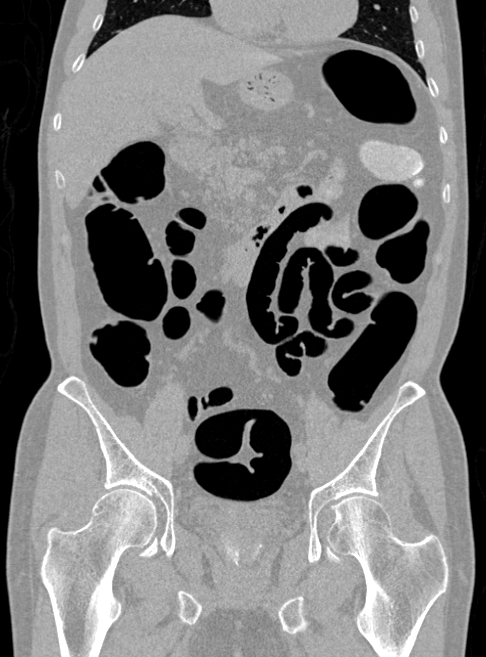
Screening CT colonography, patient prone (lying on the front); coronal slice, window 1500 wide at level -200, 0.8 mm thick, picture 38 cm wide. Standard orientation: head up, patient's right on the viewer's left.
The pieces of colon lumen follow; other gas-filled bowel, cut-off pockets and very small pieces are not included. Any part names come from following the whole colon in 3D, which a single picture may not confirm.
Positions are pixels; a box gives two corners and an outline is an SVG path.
10 separate pieces of colon lumen.
Loop of colon, on the patient's right, at x1=86 y1=204 x2=166 y2=320: 4.6 cm wide, gas-filled, no fluid. Loop of colon, on the patient's right, at x1=90 y1=321 x2=149 y2=386: 3.7 cm wide, filled with gas. Loop of colon, on the patient's right, at x1=93 y1=177 x2=104 y2=190: 0.6 cm wide, no fluid. Loop of colon, on the patient's right, at x1=101 y1=141 x2=164 y2=203: 3.9 cm wide, filled with gas. Loop of colon, near the midline, at x1=194 y1=409 x2=290 y2=499: 3.3 cm wide, gas only. Loop of colon, on the patient's left, at x1=323 y1=50 x2=415 y2=123: 5.0 cm wide, no fluid. Loop of colon, on the patient's left, at outline M393 292L412 300L416 310L413 332L368 400L358 402L362 407L342 408L335 402V393L328 383L331 370L366 327L376 323L371 313Z: 3.6 cm wide, gas-filled, no fluid. Loop of colon, on the patient's left, at x1=356 y1=140 x2=424 y2=176: 2.7 cm wide, fluid-filled, almost no gas, about 190 HU. Loop of colon, on the patient's left, at x1=359 y1=185 x2=417 y2=238: 3.7 cm wide, filled with gas. Loop of colon, on the patient's left, at outline M420 221L428 226L423 267L412 280L398 281L392 277L387 268L377 262L378 249L387 240L410 232Z: 3.2 cm wide, no fluid.